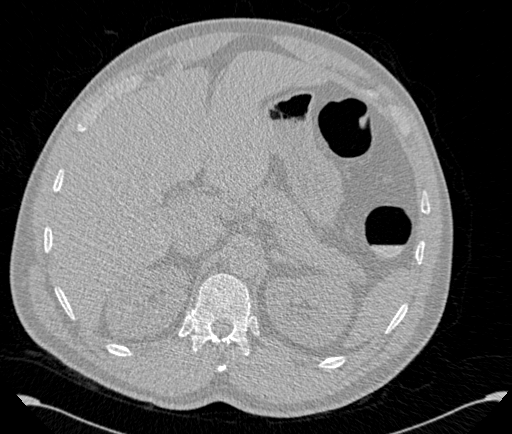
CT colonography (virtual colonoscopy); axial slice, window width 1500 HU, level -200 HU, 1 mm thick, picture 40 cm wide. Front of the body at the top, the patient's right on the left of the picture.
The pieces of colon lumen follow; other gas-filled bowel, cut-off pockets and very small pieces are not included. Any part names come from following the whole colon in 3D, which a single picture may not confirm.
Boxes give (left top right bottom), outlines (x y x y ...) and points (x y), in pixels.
Patient supine: fluid settles along the back wall.
Height: about 13 cm above the top of the iliac crests. The open lumen of the colon shows in 2 places.
1. Transverse colon near the splenic flexure, on the patient's left: (319 99 370 156); 3.0 cm wide; filled with gas.
2. Descending colon near the splenic flexure, on the patient's left: (366 206 410 256); 3.4 cm wide; about 20% fluid, near 140 HU, up to 10 mm deep, fluid at (371 244 403 256).